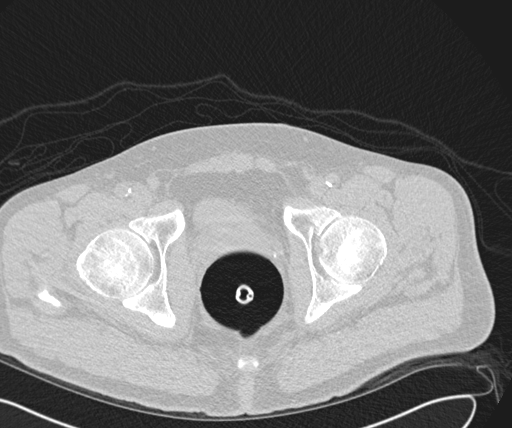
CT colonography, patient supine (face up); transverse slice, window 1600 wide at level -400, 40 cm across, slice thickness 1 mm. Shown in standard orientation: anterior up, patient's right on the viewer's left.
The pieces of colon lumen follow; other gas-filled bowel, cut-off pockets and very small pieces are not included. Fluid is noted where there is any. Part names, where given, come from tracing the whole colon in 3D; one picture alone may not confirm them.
Positions are pixels; a box gives two corners and an outline is an SVG path.
Level: about 16 cm below the iliac crests. The open lumen of the colon shows in one place.
Rectum, near the midline, at x1=200 y1=253 x2=282 y2=335 (without the non-lumen island at outline M240 283L248 284L254 291L253 300L246 305L239 304L234 298L235 290Z): 2.7 cm wide, gas-filled; some tagged residue lies along the wall.